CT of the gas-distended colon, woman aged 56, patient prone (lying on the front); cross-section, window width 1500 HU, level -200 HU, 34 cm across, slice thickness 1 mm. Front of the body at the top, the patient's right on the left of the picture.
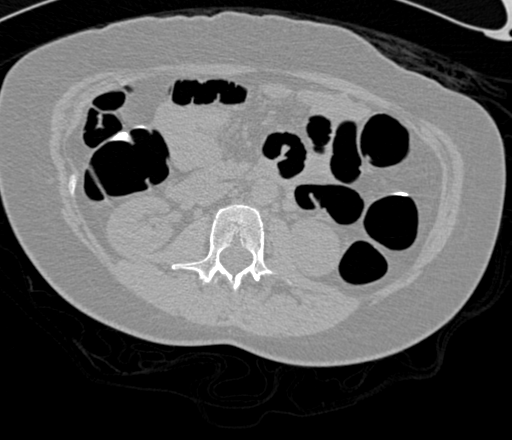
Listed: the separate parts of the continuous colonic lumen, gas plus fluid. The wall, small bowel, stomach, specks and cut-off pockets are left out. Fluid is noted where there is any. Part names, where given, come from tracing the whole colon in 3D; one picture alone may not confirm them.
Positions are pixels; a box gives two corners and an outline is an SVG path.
The slice lies about 9 cm above the iliac crests. Colon lumen: 5 pieces.
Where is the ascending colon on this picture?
On the patient's right, x1=85 y1=171 x2=102 y2=199, 0.8 cm wide.
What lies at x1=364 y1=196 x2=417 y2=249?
Transverse colon near the splenic flexure, 3.2 cm wide, gas, with bright residue at its wall.
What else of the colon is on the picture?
Right colic (hepatic) flexure, on the patient's right, x1=91 y1=129 x2=168 y2=195, 3.3 cm wide, about 5% fluid, contrast-tagged, about 1280 HU, up to 7 mm deep, fluid at x1=112 y1=132 x2=128 y2=142.
Descending colon, on the patient's left, x1=339 y1=241 x2=386 y2=283, 2.5 cm wide.
Transverse colon, on the patient's left, x1=361 y1=114 x2=408 y2=166, 2.9 cm wide.